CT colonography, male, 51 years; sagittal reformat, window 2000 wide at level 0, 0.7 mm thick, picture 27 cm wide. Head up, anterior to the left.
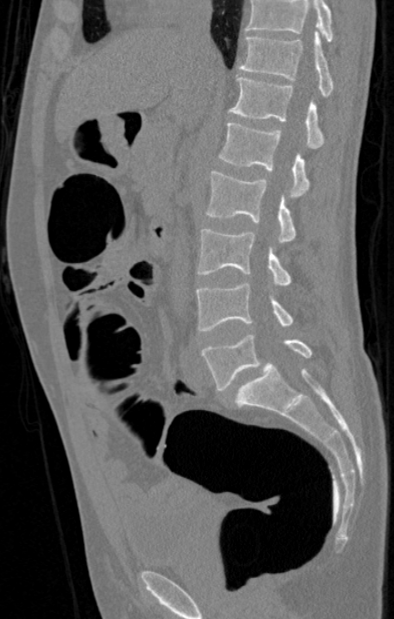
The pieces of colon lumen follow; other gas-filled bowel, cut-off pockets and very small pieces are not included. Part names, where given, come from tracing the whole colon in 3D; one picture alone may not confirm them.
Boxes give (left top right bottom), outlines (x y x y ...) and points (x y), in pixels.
The fluid lies against the back wall of the bowel, so the patient is supine.
The plane lies in the midline. The open lumen of the colon shows in 4 places.
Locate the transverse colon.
(48 174 123 262), 4.3 cm wide, no fluid.
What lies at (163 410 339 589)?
Rectum near the sigmoid colon, 4.8 cm wide, a little fluid, contrast-tagged, about 680 HU, up to 7 mm deep, fluid at (330 477 339 524).
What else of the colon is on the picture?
Sigmoid colon, (88 314 139 378), 3.0 cm wide, no fluid.
Sigmoid colon, outline (134 396 136 397 134 404 148 401 156 403 162 411 164 418 161 434 152 456 147 454 144 440 123 419 124 413 127 411 122 411 121 405), 2.2 cm wide, gas only.